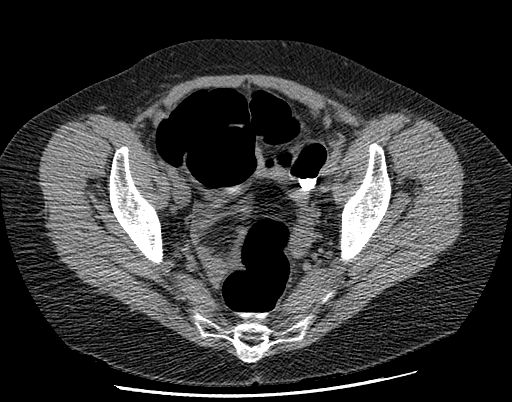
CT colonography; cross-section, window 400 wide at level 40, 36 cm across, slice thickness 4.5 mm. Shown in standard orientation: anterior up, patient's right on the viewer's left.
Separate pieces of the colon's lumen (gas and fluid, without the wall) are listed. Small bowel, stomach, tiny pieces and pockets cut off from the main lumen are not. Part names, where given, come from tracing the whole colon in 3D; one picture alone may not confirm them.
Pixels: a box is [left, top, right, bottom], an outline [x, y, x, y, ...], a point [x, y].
The fluid lies against the back wall of the bowel, so the patient is supine (face up).
Level: about 9 cm below the top of the iliac crests. Colon lumen: 4 pieces.
1. Cecum near the ascending colon, on the patient's right: [158, 90, 255, 185]; 3.9 cm wide; gas only.
2. Rectosigmoid region, near the midline: outline [265, 223, 273, 223, 285, 231, 279, 250, 286, 260, 288, 273, 272, 312, 264, 320, 242, 318, 226, 301, 224, 285, 232, 274, 248, 270, 249, 265, 244, 259, 246, 241, 255, 227]; 3.3 cm wide; fluid fills about 5%, near 190 HU, up to 9 mm deep, fluid at [234, 308, 272, 320].
3. Sigmoid colon, near the midline: [251, 95, 296, 142]; 2.3 cm wide; filled with gas.
4. Sigmoid colon, on the patient's left: outline [316, 146, 323, 148, 325, 156, 314, 175, 314, 185, 311, 188, 305, 189, 301, 186, 300, 179, 304, 176, 310, 178, 311, 174, 314, 172, 311, 171, 307, 174, 300, 174, 297, 162, 305, 150]; 1.5 cm wide; about 20% fluid, contrast-tagged, about 1980 HU, up to 10 mm deep, fluid at [300, 176, 315, 189].